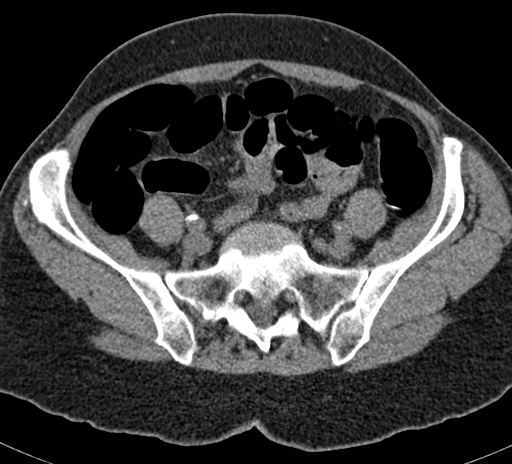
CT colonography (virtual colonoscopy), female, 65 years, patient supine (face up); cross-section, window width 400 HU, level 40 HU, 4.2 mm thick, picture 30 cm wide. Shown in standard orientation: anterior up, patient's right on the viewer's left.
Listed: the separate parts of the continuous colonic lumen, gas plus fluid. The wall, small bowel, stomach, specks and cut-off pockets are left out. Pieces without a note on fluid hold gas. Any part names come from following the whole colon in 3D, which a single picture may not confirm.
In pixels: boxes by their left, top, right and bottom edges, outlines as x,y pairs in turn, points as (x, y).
Height: about 5 cm below the iliac crests. Colon lumen: 2 pieces.
Cecum, on the patient's right, at (l=121, t=135, r=146, b=161): 1.2 cm wide. Sigmoid-descending junction, on the patient's left, at (l=382, t=122, r=429, b=207): 2.6 cm wide.